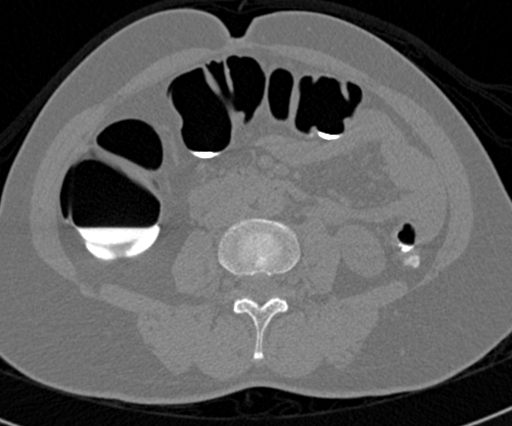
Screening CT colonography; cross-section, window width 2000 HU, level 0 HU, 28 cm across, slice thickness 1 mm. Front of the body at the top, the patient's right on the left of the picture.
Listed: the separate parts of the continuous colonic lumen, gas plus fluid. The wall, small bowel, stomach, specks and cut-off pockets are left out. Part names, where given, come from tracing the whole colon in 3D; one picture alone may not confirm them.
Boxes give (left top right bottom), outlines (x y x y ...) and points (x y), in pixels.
Position: supine, as the fluid layers on the posterior side.
Height: about 4 cm above the iliac crests. The open lumen of the colon shows in 7 places.
| Part | Side | Place | Width | Content |
| --- | --- | --- | --- | --- |
| upper cecum or lowest ascending colon | on the patient's right | (60 160 159 259) | 4.2 cm | fluid fills about 30%, tagged bright, near 1070 HU, up to 20 mm deep, fluid at (78 223 157 259) |
| upper cecum or lowest ascending colon | on the patient's right | (97 120 161 168) | 2.2 cm | no fluid |
| transverse colon | on the patient's right | outline (199 68 208 87 223 103 230 123 227 144 216 155 208 157 193 154 186 145 182 135 184 121 169 90 176 78) | 2.6 cm | fluid fills about 5%, contrast-tagged, about 1950 HU, up to 4 mm deep, fluid at (192 150 218 157) |
| transverse colon | near the midline | outline (231 56 253 59 264 77 262 96 247 120 245 120 246 113 241 109 236 109 230 98 224 97 218 82 207 66 212 61 222 63 224 80 232 96 234 85 227 63 227 59) | 1.7 cm | no fluid |
| transverse colon | near the midline | (269 69 292 118) | 1.2 cm | filled with gas |
| transverse colon | on the patient's left | (296 77 360 139) | 2.4 cm | about 5% fluid, contrast-tagged, about 1420 HU, fluid at (311 128 341 139) |
| descending colon | on the patient's left | (398 224 413 243) | 0.7 cm | filled with gas |